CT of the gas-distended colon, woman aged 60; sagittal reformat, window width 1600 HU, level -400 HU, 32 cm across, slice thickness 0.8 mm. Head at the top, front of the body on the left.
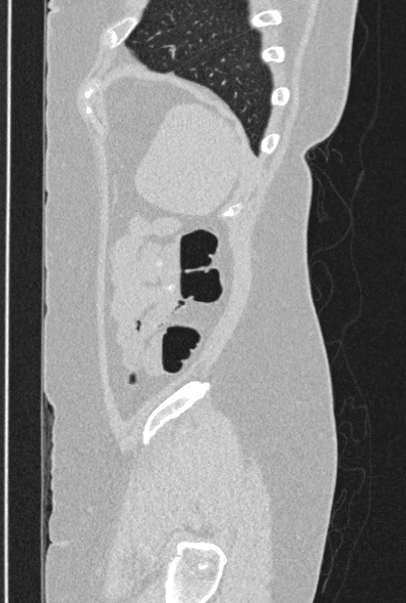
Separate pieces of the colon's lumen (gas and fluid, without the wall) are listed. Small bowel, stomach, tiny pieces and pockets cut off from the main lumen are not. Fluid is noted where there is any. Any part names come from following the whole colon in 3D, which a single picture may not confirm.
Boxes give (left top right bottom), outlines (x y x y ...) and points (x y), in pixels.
The fluid lies against the front wall of the bowel, so the patient is prone (lying on the front).
The plane lies 13 cm left of the midline. The open lumen of the colon shows in 2 places.
1. Descending colon near the sigmoid colon: (144 327 199 372); 2.7 cm wide; about 35% fluid, not tagged, about 40 HU, up to 18 mm deep, fluid at (144 330 166 372).
2. Descending colon: (162 230 221 301); 2.6 cm wide; 30% of it is fluid, untagged (50 HU), up to 16 mm deep, fluid at (162 236 181 294).